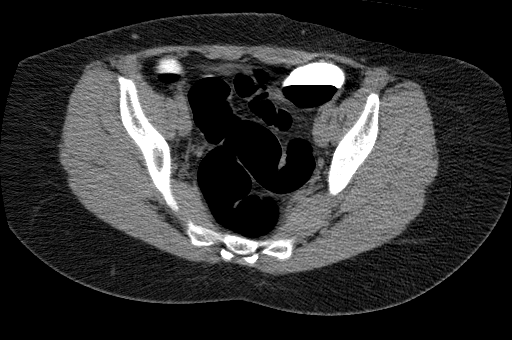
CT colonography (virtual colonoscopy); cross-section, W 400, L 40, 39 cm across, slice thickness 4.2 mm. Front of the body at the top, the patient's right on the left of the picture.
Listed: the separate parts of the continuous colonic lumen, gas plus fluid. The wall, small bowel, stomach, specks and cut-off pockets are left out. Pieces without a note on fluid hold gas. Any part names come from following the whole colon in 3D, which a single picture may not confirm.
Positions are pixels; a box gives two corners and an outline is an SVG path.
Position: prone (lying on the front), as the fluid layers on the anterior side.
Level: about 9 cm below the iliac crests. Colon lumen: 4 pieces.
1. Sigmoid colon, on the patient's right: x1=189 y1=79 x2=236 y2=140; 2.3 cm wide.
2. Rectum near the sigmoid colon, near the midline: outline M216 150L227 152L249 180L248 191L232 201L230 213L233 215L247 199L257 198L273 212L272 221L264 230L246 232L226 224L215 214L201 187L199 169L203 160Z; 3.3 cm wide.
3. Sigmoid colon, near the midline: outline M243 123L261 127L275 138L280 149L275 176L287 166L291 147L295 143L304 144L313 161L305 181L287 191H276L262 184L243 162L236 147L226 141Z; 3.1 cm wide.
4. Sigmoid colon, on the patient's left: x1=285 y1=63 x2=337 y2=105; 3.1 cm wide; about 60% fluid, contrast-tagged, about 1180 HU, up to 19 mm deep, fluid at x1=285 y1=63 x2=337 y2=87.